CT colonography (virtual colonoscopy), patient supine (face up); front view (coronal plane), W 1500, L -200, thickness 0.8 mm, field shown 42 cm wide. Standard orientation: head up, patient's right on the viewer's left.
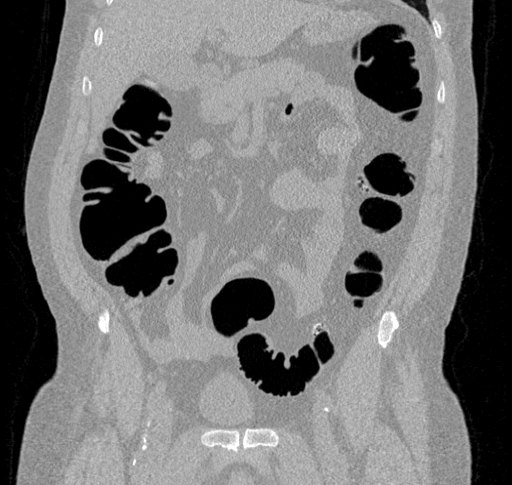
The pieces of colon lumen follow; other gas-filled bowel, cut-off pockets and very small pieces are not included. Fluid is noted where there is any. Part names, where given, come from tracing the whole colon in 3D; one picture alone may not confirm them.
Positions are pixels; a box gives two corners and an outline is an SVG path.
Colon lumen: 14 pieces.
1. Ascending colon near the cecum, on the patient's right: outline M95 160H103L127 174L128 182L134 180L136 184L146 185L150 192L144 202L158 196L165 209L161 223L133 235L104 260L95 259L87 251L80 229L85 207L101 200H84V195L107 194L113 190L108 185L85 188L82 184L85 166Z; 4.0 cm wide.
2. Ascending colon near the right colic (hepatic) flexure, on the patient's right: outline M108 129H113L122 134L130 143L135 146L136 149L134 151H128L106 144L103 140V134Z; 1.4 cm wide.
3. Ascending colon, on the patient's right: x1=105 y1=148 x2=128 y2=161; 0.8 cm wide.
4. Cecum, on the patient's right: outline M160 230L169 234L170 242L157 248L156 252L159 254L173 249L176 253L177 262L171 274L162 276L158 285L147 295L140 289L132 296L126 292L123 285L120 288L108 281L106 270L110 265L128 256L138 245L145 244L152 234Z; 3.3 cm wide.
5. Right colic (hepatic) flexure, on the patient's right: outline M134 85L153 91L170 107V115L160 110L156 117L158 121L169 122L168 128L163 131L155 130L153 134L162 137L156 139L150 136L146 140L148 144L145 145L131 136L140 139L141 135L137 131L120 128L113 120L117 110L126 101L123 98L125 93Z; 3.0 cm wide.
6. Sigmoid colon, near the midline: x1=211 y1=278 x2=273 y2=335; 3.3 cm wide.
7. Sigmoid colon, near the midline: outline M253 334L264 339L267 345L262 349L269 353L272 350V360L278 353H282V365L286 370L291 366L290 358H297L299 350L308 345L318 369L304 382L302 390L295 394H291L290 390L286 394H274L259 387L263 383L261 379L256 382L246 376V372L240 368L242 364L238 344L244 337Z; 2.4 cm wide.
8. Sigmoid colon, on the patient's left: outline M322 333L326 334L328 341L332 345L333 350L331 355L324 362L319 357L318 351L314 344L317 337Z; 1.3 cm wide.
9. Junction of the sigmoid and descending colon, on the patient's left: x1=346 y1=272 x2=381 y2=296; 1.9 cm wide.
10. Descending colon running into the splenic flexure, on the patient's left: x1=355 y1=24 x2=421 y2=111; 4.0 cm wide.
11. Junction of the sigmoid and descending colon, on the patient's left: outline M365 252L368 254L371 253L380 262L381 268L379 270L365 268L362 265H357L355 263L356 260L360 259L359 256Z; 1.2 cm wide.
12. Descending colon, on the patient's left: x1=360 y1=197 x2=400 y2=231; 2.4 cm wide.
13. Descending colon, on the patient's left: x1=364 y1=153 x2=412 y2=195; 2.9 cm wide.
14. Descending colon, on the patient's left: x1=402 y1=111 x2=416 y2=120; 0.6 cm wide.